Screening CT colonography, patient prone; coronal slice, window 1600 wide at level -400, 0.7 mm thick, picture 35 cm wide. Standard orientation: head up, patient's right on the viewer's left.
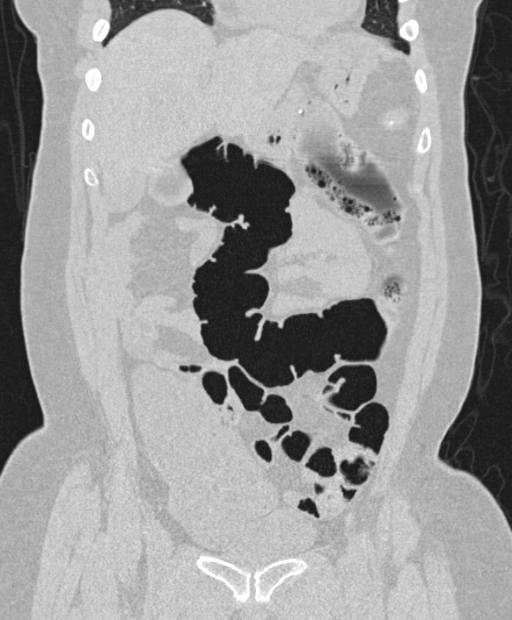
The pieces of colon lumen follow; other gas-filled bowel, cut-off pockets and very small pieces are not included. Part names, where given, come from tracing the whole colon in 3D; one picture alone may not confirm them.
Positions are pixels; a box gives two corners and an outline is an SVG path.
Colon lumen: 5 pieces.
1. Loop of colon, on the patient's right: outline M151 371L177 373L187 385L180 396L191 406L210 409L216 424L207 430L208 435L218 437L231 432L238 437L240 447L229 449L218 459L227 467L189 477H167L162 474L164 465L150 460L154 443L140 431L136 418L139 407L130 385L140 373Z; 3.8 cm wide; fluid-filled, almost no gas, untagged (40 HU).
2. Loop of colon, across the midline: outline M215 137L221 141L214 149L222 147L224 157L228 144L236 145L251 156L254 169L269 165L294 187L283 209L291 234L267 250L259 267L243 271L264 278L268 287L263 303L244 312L246 318L261 315L253 340H260L266 321L282 329L287 315L322 319L325 309L341 301L370 299L386 332L374 358L348 360L334 353L330 367L309 368L300 376L290 364L291 381L268 386L238 357L225 360L210 353L193 284L197 269L217 261L213 255L225 243L226 228L212 214L216 205L207 211L189 203L193 186L181 206H168L149 183L160 166H183L190 150Z; 4.6 cm wide; 5% of it is fluid, untagged (20 HU), fluid at x1=149 y1=166 x2=193 y2=206.
3. Loop of colon, near the midline: outline M261 482L273 487L275 502L268 510L246 519L241 533L197 536L191 534L175 517L177 513L186 510L185 505L188 503L221 500L240 487Z; 2.6 cm wide; fluid-filled, almost no gas, not tagged, about 40 HU.
4. Loop of colon, on the patient's left: outline M314 108L325 112L329 120H337L344 138L375 157L381 168L376 170L382 172L399 208L389 214L364 207L357 213L348 212L330 198L328 190L314 183L291 148L301 134L297 126L302 122L296 114Z; 3.7 cm wide; part gas, part fluid.
5. Loop of colon, on the patient's left: x1=380 y1=108 x2=408 y2=130; 1.5 cm wide; filled with fluid, not tagged, about 60 HU.